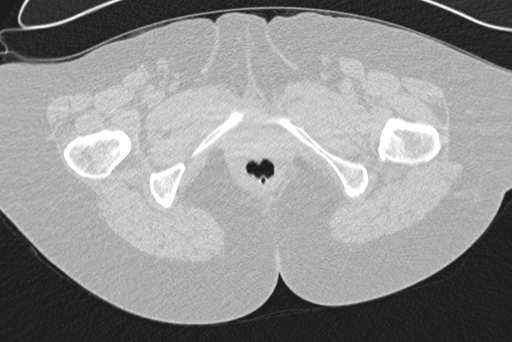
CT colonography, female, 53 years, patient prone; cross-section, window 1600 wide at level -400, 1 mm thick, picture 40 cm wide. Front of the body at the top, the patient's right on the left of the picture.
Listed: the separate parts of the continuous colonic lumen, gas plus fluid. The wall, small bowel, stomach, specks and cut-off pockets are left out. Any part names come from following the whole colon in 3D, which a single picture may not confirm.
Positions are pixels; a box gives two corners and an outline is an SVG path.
Height: about 19 cm below the iliac crests. Colon lumen: one piece.
1. Rectum, near the midline: x1=247 y1=160 x2=273 y2=176; 1.0 cm wide; gas only.